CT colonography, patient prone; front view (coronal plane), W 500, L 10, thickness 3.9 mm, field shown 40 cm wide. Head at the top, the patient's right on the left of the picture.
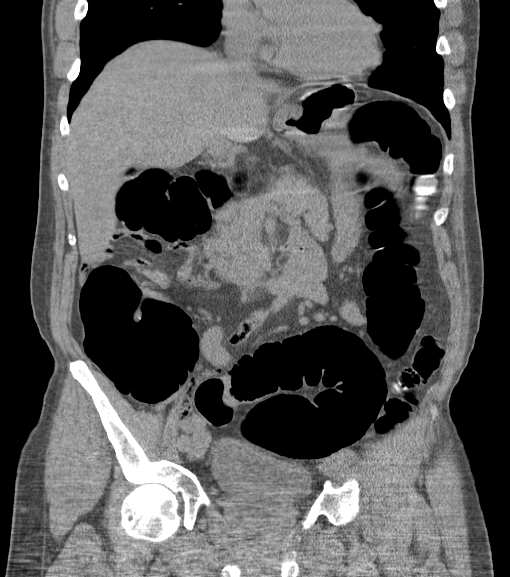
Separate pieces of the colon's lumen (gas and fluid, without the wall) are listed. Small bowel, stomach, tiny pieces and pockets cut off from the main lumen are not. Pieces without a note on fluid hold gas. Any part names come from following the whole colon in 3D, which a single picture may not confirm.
Pixels: a box is [left, top, right, bottom], an outline [x, y, x, y, ...], a point [x, y].
The open lumen of the colon shows in 13 places.
1. Cecum, on the patient's right: outline [105, 266, 124, 272, 138, 289, 129, 315, 135, 324, 143, 319, 147, 301, 177, 307, 190, 321, 197, 340, 196, 357, 191, 368, 185, 367, 183, 379, 176, 378, 177, 387, 162, 399, 138, 399, 129, 385, 127, 392, 122, 392, 86, 352, 82, 290, 90, 275]; 5.4 cm wide.
2. Transverse colon running into the hepatic flexure, on the patient's right: [117, 171, 209, 239]; 3.2 cm wide.
3. Sigmoid colon, on the patient's right: outline [211, 380, 216, 380, 221, 383, 221, 406, 231, 412, 230, 418, 221, 423, 209, 419, 198, 408, 196, 403, 197, 390, 205, 382]; 2.0 cm wide.
4. Transverse colon, on the patient's right: outline [204, 174, 208, 174, 212, 177, 222, 180, 226, 188, 227, 196, 222, 198, 219, 202, 215, 204, 213, 204, 211, 195, 207, 192, 205, 193, 202, 189, 202, 183, 199, 177]; 1.4 cm wide.
5. Sigmoid colon near the rectum, on the patient's left: [231, 327, 385, 457]; 4.5 cm wide.
6. Left colic (splenic) flexure, on the patient's left: outline [388, 101, 412, 110, 426, 124, 429, 131, 427, 137, 433, 136, 438, 140, 439, 158, 432, 172, 415, 172, 403, 155, 392, 155, 391, 147, 387, 145, 384, 149, 377, 139, 355, 137, 353, 123, 361, 110]; 3.3 cm wide.
7. Transverse colon, on the patient's left: [363, 244, 423, 356]; 4.0 cm wide.
8. Transverse colon, on the patient's left: [368, 205, 394, 228]; 1.4 cm wide.
9. Transverse colon, on the patient's left: [370, 193, 382, 204]; 0.6 cm wide.
10. Transverse colon, on the patient's left: [371, 226, 397, 247]; 1.1 cm wide.
11. Sigmoid colon, on the patient's left: outline [390, 401, 398, 401, 407, 405, 404, 408, 406, 412, 405, 416, 403, 416, 400, 420, 394, 420, 386, 427, 378, 428, 376, 423, 381, 418, 385, 418, 388, 415, 385, 406]; 1.4 cm wide.
12. Transverse colon near the left colic (splenic) flexure, on the patient's left: [412, 175, 438, 194]; 1.5 cm wide; fluid-filled, almost no gas, contrast-tagged, about 380 HU.
13. Sigmoid colon, on the patient's left: outline [430, 346, 435, 346, 440, 349, 442, 353, 439, 353, 436, 356, 435, 368, 430, 369, 427, 375, 423, 375, 414, 367, 416, 365, 415, 359, 419, 353]; 1.6 cm wide.